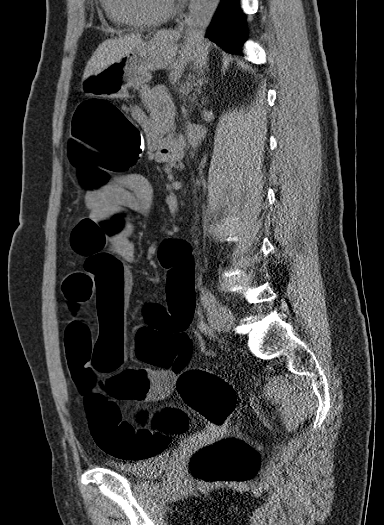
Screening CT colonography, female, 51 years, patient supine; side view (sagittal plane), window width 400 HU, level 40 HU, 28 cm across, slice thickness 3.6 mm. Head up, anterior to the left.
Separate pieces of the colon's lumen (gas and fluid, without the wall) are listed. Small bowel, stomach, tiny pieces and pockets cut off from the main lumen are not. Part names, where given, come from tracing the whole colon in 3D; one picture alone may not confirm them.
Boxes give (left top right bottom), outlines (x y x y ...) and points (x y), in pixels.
The plane lies 3 cm left of the midline. 6 separate pieces of colon lumen.
Transverse colon at (69 141 88 163): 0.9 cm wide, gas only. Transverse colon at outline (95 99 109 103 117 109 143 139 143 148 134 154 128 165 118 164 108 153 72 133 77 109 82 103): 3.2 cm wide, almost all gas. Transverse colon at (80 171 104 182): 0.8 cm wide, no fluid. Sigmoid colon at (161 412 185 430): 1.1 cm wide, filled with gas. Sigmoid colon at (178 372 235 422): 2.7 cm wide, gas only. Rectum at (193 441 256 479): 2.6 cm wide, gas-filled, no fluid.